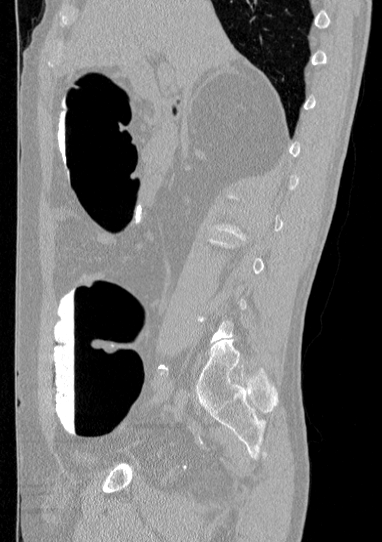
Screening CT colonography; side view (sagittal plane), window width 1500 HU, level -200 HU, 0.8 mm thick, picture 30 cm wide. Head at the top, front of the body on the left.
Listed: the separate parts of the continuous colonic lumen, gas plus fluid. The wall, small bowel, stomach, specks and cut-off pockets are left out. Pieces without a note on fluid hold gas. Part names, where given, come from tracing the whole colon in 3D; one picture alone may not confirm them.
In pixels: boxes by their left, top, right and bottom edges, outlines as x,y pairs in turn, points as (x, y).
The fluid lies against the front wall of the bowel, so the patient is prone (lying on the front).
The plane lies 4 cm right of the midline. The open lumen of the colon shows in 2 places.
Loop of colon at (l=54, t=281, r=143, b=435): 6.0 cm wide, 25% of it is fluid, tagged bright, near 690 HU, up to 18 mm deep, fluid at (l=54, t=288, r=76, b=433). Loop of colon at (l=58, t=74, r=139, b=232): 5.1 cm wide, 5% of it is fluid, tagged bright, near 840 HU, up to 9 mm deep, fluid at (l=58, t=97, r=68, b=161).